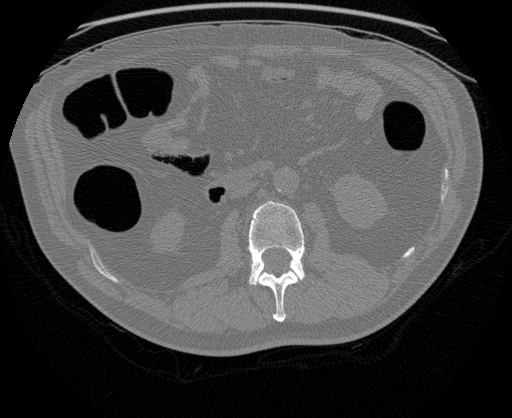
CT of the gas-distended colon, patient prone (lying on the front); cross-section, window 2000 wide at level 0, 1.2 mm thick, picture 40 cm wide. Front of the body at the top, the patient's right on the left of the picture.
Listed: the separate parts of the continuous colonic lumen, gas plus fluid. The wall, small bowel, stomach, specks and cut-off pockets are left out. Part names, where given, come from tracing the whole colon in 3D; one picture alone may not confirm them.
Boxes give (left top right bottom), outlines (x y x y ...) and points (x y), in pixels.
Height: about 7 cm above the top of the iliac crests. Colon lumen: 4 pieces.
1. Transverse colon, on the patient's right: outline (106 75 124 111 125 119 121 124 110 127 107 115 101 112 99 117 104 129 91 137 86 137 66 118 64 103 71 93 86 83); 2.8 cm wide; gas only.
2. Ascending colon, on the patient's right: (74 166 140 231); 4.5 cm wide; no fluid.
3. Transverse colon, on the patient's right: (116 68 172 117); 3.4 cm wide; gas-filled, no fluid.
4. Descending colon, on the patient's left: (384 102 424 149); 3.1 cm wide; filled with gas.